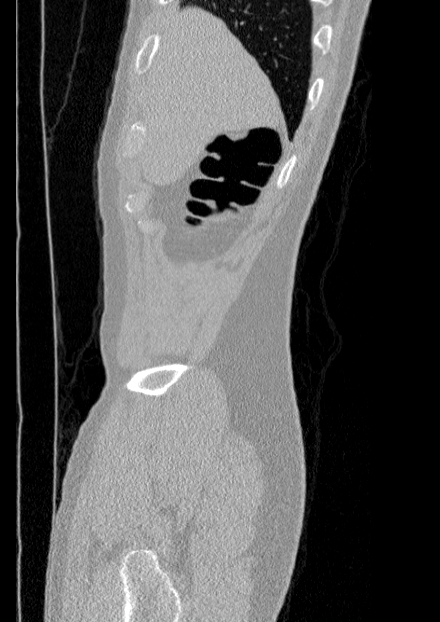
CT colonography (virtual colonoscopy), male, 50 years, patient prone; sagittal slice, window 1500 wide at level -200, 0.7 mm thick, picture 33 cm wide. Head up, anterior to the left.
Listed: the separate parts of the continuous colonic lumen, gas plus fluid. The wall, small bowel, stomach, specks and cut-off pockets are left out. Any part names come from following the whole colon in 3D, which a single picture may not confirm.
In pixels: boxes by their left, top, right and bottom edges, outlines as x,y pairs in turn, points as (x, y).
The plane lies 13 cm right of the midline. Colon lumen: 2 pieces.
1. Upper cecum or lowest ascending colon: (l=187, t=201, r=211, b=216); 0.9 cm wide; gas only.
2. Right colic (hepatic) flexure running into the upper cecum or lowest ascending colon: outline (256,128,272,129,281,150,276,162,256,163,260,167,273,167,263,185,244,179,239,181,259,191,254,201,247,204,229,201,229,207,218,210,214,198,192,195,190,185,196,180,223,182,225,179,222,175,208,176,201,170,201,162,207,156,216,161,221,159,219,152,209,151,207,147,219,136,224,135,234,142,242,140); 2.7 cm wide; filled with gas.